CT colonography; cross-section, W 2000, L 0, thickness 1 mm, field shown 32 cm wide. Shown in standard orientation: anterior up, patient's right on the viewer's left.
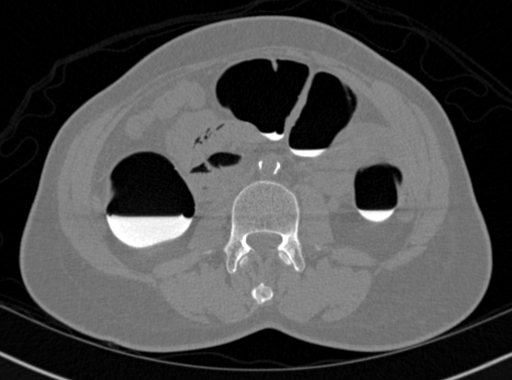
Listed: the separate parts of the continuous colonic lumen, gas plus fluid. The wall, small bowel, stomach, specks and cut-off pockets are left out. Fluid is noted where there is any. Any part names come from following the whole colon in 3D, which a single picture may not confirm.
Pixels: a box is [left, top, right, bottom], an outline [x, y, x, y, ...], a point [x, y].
Patient supine (face up): fluid settles along the posterior wall.
Height: about 5 cm above the top of the iliac crests. The open lumen of the colon shows in 4 places.
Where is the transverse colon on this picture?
Near the midline, [216, 59, 307, 133], 3.6 cm wide; on the patient's left, outline [323, 72, 340, 82, 349, 103, 350, 90, 355, 100, 354, 108, 325, 151, 313, 157, 297, 155, 290, 150, 290, 134, 307, 103, 315, 75], 2.8 cm wide, about 10% fluid, contrast-tagged, about 990 HU, up to 8 mm deep, fluid at [290, 146, 326, 157].
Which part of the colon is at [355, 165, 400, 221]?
Descending colon, 2.5 cm wide, fluid fills about 20%, contrast-tagged, about 1000 HU, up to 9 mm deep, fluid at [358, 207, 393, 221].
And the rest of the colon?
Ascending colon, on the patient's right, [107, 153, 193, 247], 4.8 cm wide, about 35% fluid, tagged (930 HU), up to 22 mm deep, fluid at [107, 213, 191, 247].